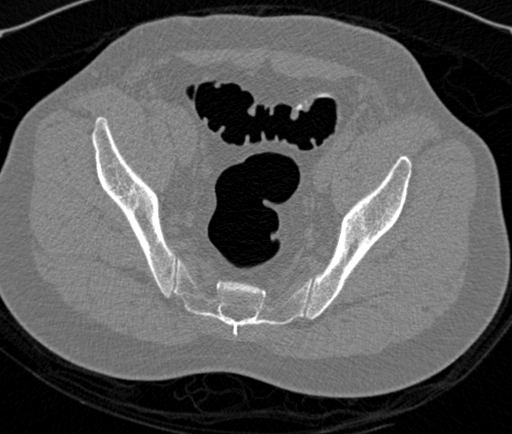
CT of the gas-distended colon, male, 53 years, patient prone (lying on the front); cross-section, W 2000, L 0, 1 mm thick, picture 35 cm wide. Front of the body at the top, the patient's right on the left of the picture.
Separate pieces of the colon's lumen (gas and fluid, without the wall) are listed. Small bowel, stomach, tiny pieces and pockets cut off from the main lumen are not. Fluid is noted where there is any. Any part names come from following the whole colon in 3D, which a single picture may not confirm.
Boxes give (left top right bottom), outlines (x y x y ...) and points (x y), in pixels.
Height: about 9 cm below the top of the iliac crests. Colon lumen: 2 pieces.
| Part | Side | Place | Width | Content |
| --- | --- | --- | --- | --- |
| sigmoid colon | across the midline | outline (204 83 213 83 216 89 231 83 249 93 252 102 246 112 251 117 256 115 257 106 268 109 268 115 272 116 276 106 285 105 290 107 288 115 292 121 299 117 300 111 310 110 317 95 328 94 335 108 333 131 318 145 311 136 308 140 312 147 308 149 284 137 279 139 276 133 268 139 263 130 260 140 252 142 246 133 241 144 228 142 221 135 226 126 221 124 214 131 209 127 209 119 204 115 201 118 196 108 196 94) | 2.6 cm | a little fluid, contrast-tagged, about 470 HU, up to 3 mm deep, fluid at (316 94 330 98) |
| rectum near the sigmoid colon | near the midline | (208 153 298 266) | 4.1 cm | gas |